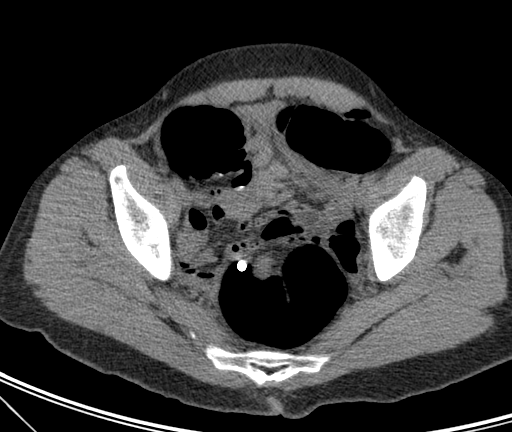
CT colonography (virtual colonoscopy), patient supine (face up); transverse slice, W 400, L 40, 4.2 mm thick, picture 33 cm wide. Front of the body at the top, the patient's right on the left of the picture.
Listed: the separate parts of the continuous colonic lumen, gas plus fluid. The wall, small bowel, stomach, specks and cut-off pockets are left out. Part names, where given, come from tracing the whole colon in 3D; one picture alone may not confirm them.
Boxes give (left top right bottom), outlines (x y x y ...) and points (x y), in pixels.
The slice lies about 9 cm below the top of the iliac crests. Colon lumen: 3 pieces.
Cecum, on the patient's right, at (164 107 249 183): 4.0 cm wide, gas only. Rectum near the sigmoid colon at outline (307 250 328 258 344 282 344 296 328 319 309 337 288 345 240 332 230 321 222 298 232 268 235 265 238 274 245 273 259 283 276 282 282 308 287 313 294 298 288 266 294 256): 3.4 cm wide, gas-filled; some tagged residue lies along the wall. Transverse colon, on the patient's left, at (288 108 386 171): 3.0 cm wide, gas only.